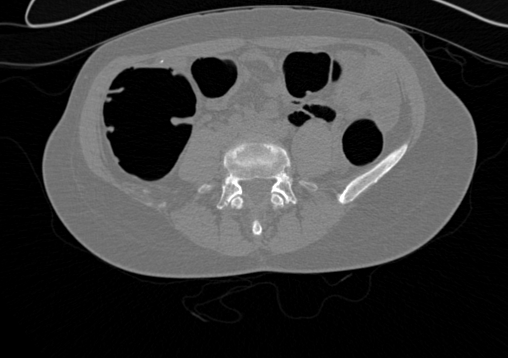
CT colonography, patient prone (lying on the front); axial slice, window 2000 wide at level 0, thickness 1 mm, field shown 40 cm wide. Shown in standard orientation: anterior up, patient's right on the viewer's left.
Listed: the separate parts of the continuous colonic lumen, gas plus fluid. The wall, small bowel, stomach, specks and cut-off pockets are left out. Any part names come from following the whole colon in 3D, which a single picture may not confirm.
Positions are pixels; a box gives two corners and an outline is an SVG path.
The slice lies about 1 cm below the iliac crests. 5 separate pieces of colon lumen.
1. Cecum near the ascending colon, on the patient's right: x1=103 y1=68 x2=195 y2=180; 4.9 cm wide; gas-filled, no fluid.
2. Transverse colon, on the patient's right: x1=191 y1=58 x2=236 y2=97; 2.8 cm wide; gas only.
3. Transverse colon, on the patient's left: x1=283 y1=52 x2=329 y2=97; 2.9 cm wide; no fluid.
4. Transverse colon, on the patient's left: x1=332 y1=62 x2=340 y2=80; 0.6 cm wide; gas-filled, no fluid.
5. Sigmoid-descending junction, on the patient's left: x1=343 y1=120 x2=382 y2=164; 3.1 cm wide; no fluid.